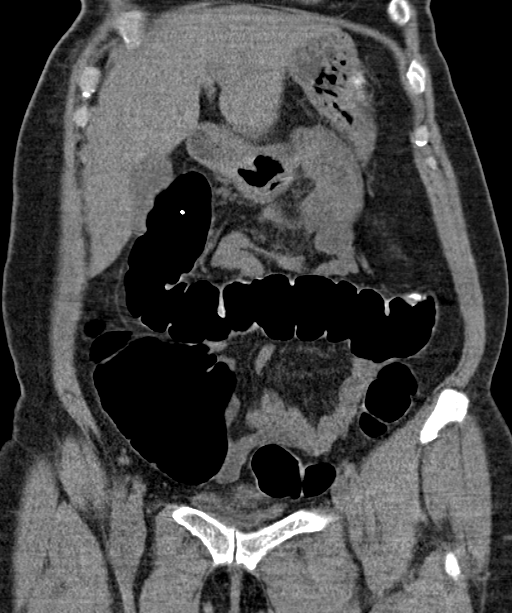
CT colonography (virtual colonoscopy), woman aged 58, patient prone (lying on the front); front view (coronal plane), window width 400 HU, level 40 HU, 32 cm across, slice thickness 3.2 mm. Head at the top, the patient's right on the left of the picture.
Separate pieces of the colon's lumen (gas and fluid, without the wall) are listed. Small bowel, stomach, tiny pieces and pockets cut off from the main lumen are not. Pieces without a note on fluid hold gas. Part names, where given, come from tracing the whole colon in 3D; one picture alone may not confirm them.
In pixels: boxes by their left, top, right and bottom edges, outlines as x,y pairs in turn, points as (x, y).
8 separate pieces of colon lumen.
| Part | Side | Place | Width |
| --- | --- | --- | --- |
| cecum-ascending junction | on the patient's right | outline (113,332,118,332,119,334,126,334,122,340,122,343,118,347,110,350,109,352,102,355,99,358,93,355,93,348,96,341,100,337,107,334,112,334) | 1.1 cm |
| cecum | on the patient's right | (l=95, t=340, r=231, b=482) | 6.2 cm |
| transverse colon running into the right colic (hepatic) flexure | on the patient's right | outline (188,174,197,174,208,187,207,227,191,266,180,271,175,281,164,281,162,288,170,292,184,284,181,292,187,293,200,282,215,288,214,311,227,324,225,335,218,339,177,339,170,333,173,321,167,320,162,330,154,329,142,319,142,312,132,311,128,302,127,279,138,240,148,232,150,216,160,198) | 3.6 cm |
| transverse colon | on the patient's left | outline (276,276,285,278,291,288,298,278,318,277,335,286,349,284,356,296,371,291,380,298,382,314,387,319,394,300,409,308,431,302,432,318,426,339,412,353,377,360,357,353,349,335,329,339,326,328,310,339,298,335,297,323,292,324,292,333,287,338,272,336,256,319,244,328,231,325,226,289,235,283,250,287,255,281) | 3.3 cm |
| sigmoid colon | near the midline | (l=253, t=446, r=298, b=496) | 2.5 cm |
| sigmoid colon | on the patient's left | (l=305, t=465, r=332, b=494) | 1.4 cm |
| sigmoid colon | on the patient's left | (l=362, t=416, r=383, b=434) | 0.8 cm |
| sigmoid colon | on the patient's left | (l=366, t=365, r=413, b=420) | 2.3 cm |